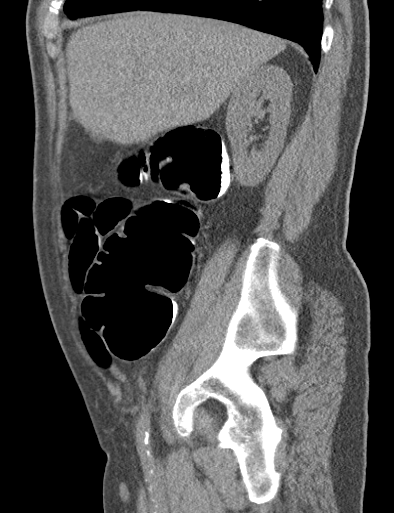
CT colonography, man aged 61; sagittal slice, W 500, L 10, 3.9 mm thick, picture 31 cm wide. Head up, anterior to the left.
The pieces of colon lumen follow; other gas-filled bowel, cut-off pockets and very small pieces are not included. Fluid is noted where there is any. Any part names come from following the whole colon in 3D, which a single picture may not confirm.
Boxes give (left top right bottom), outlines (x y x y ...) and points (x y), in pixels.
Position: supine (face up), as the fluid layers on the posterior side.
The plane lies 7 cm right of the midline. The open lumen of the colon shows in 3 places.
Cecum near the ascending colon at outline (156 202 195 215 194 235 168 226 191 245 187 250 190 263 184 282 175 291 162 284 146 282 142 286 149 293 171 298 176 304 175 317 146 352 133 358 122 357 110 348 104 335 106 325 92 326 83 312 85 298 104 298 107 293 87 292 86 285 94 266 103 264 99 254 111 253 104 247 108 239 114 234 127 239 125 229 130 218 140 218 139 213): 4.8 cm wide, under 5% fluid, tagged (500 HU), up to 5 mm deep, fluid at (170 299 176 321). Transverse colon at (122 160 138 181): 1.2 cm wide. Hepatic flexure at (150 127 229 198): 3.7 cm wide, 10% of it is fluid, contrast-tagged, about 790 HU, up to 10 mm deep, fluid at (217 144 229 195).